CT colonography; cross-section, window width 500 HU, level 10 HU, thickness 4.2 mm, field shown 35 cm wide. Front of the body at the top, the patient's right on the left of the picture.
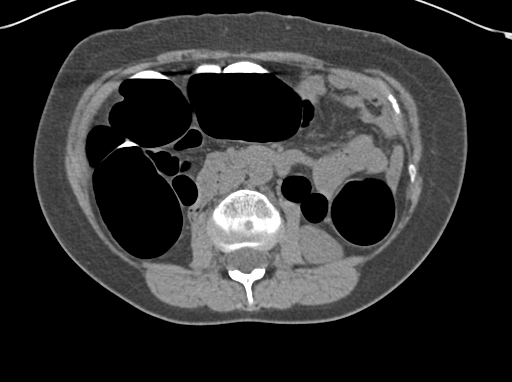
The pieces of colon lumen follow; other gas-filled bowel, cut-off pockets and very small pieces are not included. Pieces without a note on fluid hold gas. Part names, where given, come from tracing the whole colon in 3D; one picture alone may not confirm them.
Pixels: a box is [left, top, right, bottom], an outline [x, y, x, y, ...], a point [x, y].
Position: prone (face down), as the fluid layers on the front side.
The slice lies about 6 cm above the top of the iliac crests. Colon lumen: 5 pieces.
Ascending colon near the cecum, on the patient's right, at outline [99, 127, 110, 129, 121, 138, 122, 141, 111, 148, 98, 161, 92, 163, 88, 150, 89, 137, 91, 133]: 1.7 cm wide. Ascending colon, on the patient's right, at [94, 147, 181, 256]: 4.6 cm wide, gas, with bright residue at its wall. Transverse colon, on the patient's right, at [110, 71, 189, 145]: 4.3 cm wide, 5% of it is fluid, tagged (720 HU), up to 6 mm deep, fluid at [131, 71, 166, 79]. Transverse colon, across the midline, at [191, 62, 300, 140]: 5.2 cm wide, fluid fills about 10%, contrast-tagged, about 750 HU, up to 10 mm deep, fluid at [196, 62, 267, 75]. Descending colon, on the patient's left, at [333, 182, 393, 244]: 3.6 cm wide.